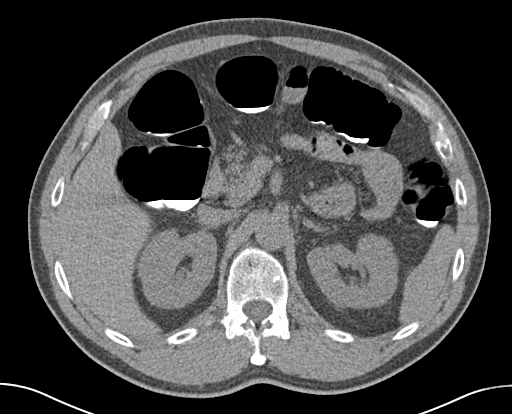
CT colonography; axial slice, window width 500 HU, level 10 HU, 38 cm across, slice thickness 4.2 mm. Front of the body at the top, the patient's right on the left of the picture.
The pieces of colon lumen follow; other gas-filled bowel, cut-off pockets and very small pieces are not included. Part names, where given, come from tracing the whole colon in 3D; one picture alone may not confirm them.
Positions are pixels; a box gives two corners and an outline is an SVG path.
Position: supine (face up), as the fluid layers on the back side.
The slice lies about 12 cm above the top of the iliac crests. Colon lumen: 7 pieces.
1. Ascending colon near the hepatic flexure, on the patient's right: x1=124 y1=147 x2=208 y2=209; 3.8 cm wide; 10% of it is fluid, tagged bright, near 1090 HU, up to 9 mm deep, fluid at x1=148 y1=198 x2=197 y2=209.
2. Hepatic flexure, on the patient's right: x1=129 y1=71 x2=201 y2=132; 4.2 cm wide; gas-filled, no fluid.
3. Hepatic flexure, on the patient's right: outline M199 127H202L205 130L208 142L207 145H204L202 143H182L170 139L173 136Z; 1.1 cm wide; gas only.
4. Transverse colon, near the midline: x1=217 y1=57 x2=276 y2=112; 3.9 cm wide; 5% of it is fluid, tagged bright, near 1110 HU, up to 5 mm deep, fluid at x1=238 y1=106 x2=266 y2=112.
5. Transverse colon, on the patient's left: outline M318 68L333 69V79L339 72L350 84L357 81L378 91L383 96L381 102L386 103L385 111L391 105L398 110L383 143L370 144V135L365 142L352 141L337 130L333 120L328 123L307 115L305 99L312 74Z; 3.8 cm wide; a little fluid, contrast-tagged, about 1020 HU, fluid at x1=341 y1=132 x2=367 y2=142.
6. Descending colon, on the patient's left: x1=416 y1=164 x2=440 y2=180; 1.0 cm wide; gas only.
7. Descending colon, on the patient's left: outline M435 189L445 190L451 195L452 201L443 207V213L436 219L435 224L425 225L419 220L420 217L418 209Z; 1.7 cm wide; about 10% fluid, tagged (860 HU), up to 6 mm deep, fluid at x1=419 y1=218 x2=436 y2=225.